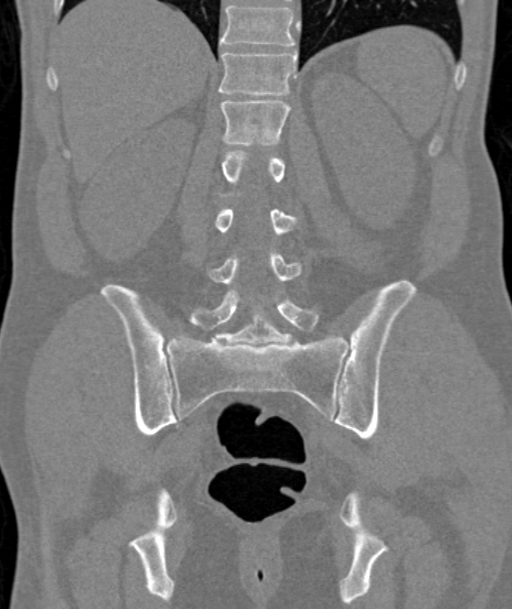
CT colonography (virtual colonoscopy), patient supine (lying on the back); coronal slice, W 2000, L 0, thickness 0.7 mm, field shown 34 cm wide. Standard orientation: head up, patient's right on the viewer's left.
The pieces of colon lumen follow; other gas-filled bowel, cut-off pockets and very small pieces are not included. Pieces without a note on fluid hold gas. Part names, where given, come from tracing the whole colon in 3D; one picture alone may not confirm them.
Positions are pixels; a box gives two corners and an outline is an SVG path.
2 separate pieces of colon lumen.
1. Rectum, near the midline: x1=209 y1=463 x2=304 y2=520; 3.5 cm wide.
2. Rectum near the sigmoid colon, near the midline: x1=218 y1=404 x2=304 y2=462; 2.5 cm wide.